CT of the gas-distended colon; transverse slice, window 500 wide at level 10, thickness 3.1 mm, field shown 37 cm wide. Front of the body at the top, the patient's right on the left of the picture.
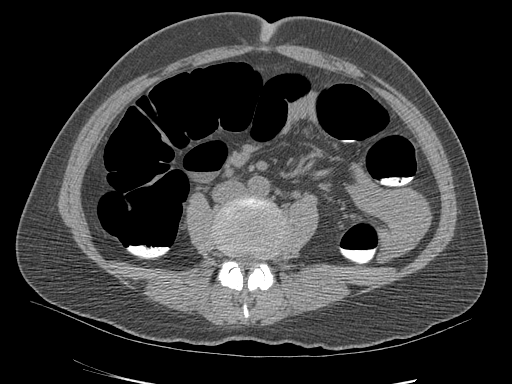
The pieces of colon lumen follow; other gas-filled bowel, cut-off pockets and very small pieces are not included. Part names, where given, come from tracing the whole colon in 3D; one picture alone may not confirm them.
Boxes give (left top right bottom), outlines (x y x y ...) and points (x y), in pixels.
Patient supine: fluid settles along the back wall.
The slice lies about 4 cm above the top of the iliac crests. 6 separate pieces of colon lumen.
| Part | Side | Place | Width | Content |
| --- | --- | --- | --- | --- |
| right colic (hepatic) flexure running into the ascending colon | on the patient's right | outline (172 171 180 171 188 185 180 201 174 238 169 248 158 256 136 255 104 227 99 215 100 202 108 194 119 195 128 214 134 208 128 194 150 188) | 3.8 cm | about 10% fluid, tagged bright, near 350 HU, up to 12 mm deep, fluid at (126 243 169 258) |
| right colic (hepatic) flexure | on the patient's right | outline (131 107 147 120 173 155 169 160 159 158 156 161 167 165 165 170 121 191 108 179 109 174 119 171 107 168 105 151) | 3.7 cm | gas-filled, no fluid |
| transverse colon | on the patient's right | outline (224 64 245 64 259 77 260 88 250 120 239 130 224 127 218 116 216 127 204 136 193 138 184 129 182 134 187 142 178 146 137 102 144 97 159 121 160 113 150 96 156 86 181 74 191 75 195 70) | 4.0 cm | gas-filled, no fluid |
| transverse colon | on the patient's left | (320 85 387 142) | 3.6 cm | gas only |
| descending colon | on the patient's left | (341 225 376 263) | 2.4 cm | fluid fills about 35%, tagged (370 HU), up to 12 mm deep, fluid at (341 247 375 263) |
| transverse colon | on the patient's left | (367 139 415 185) | 3.0 cm | 15% of it is fluid, tagged (320 HU), up to 8 mm deep, fluid at (374 175 412 185) |